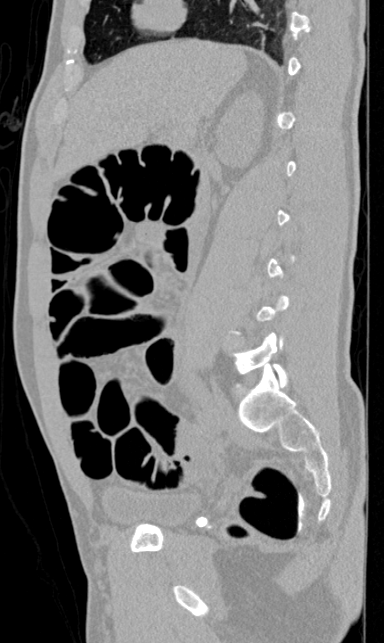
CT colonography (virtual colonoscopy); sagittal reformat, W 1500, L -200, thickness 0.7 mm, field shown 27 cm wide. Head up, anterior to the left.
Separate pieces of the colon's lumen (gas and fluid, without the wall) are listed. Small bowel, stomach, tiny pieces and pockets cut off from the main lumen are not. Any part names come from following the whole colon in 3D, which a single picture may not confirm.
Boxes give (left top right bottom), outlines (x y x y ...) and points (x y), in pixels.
Position: supine (lying on the back), as the fluid layers on the posterior side.
The plane lies 3 cm right of the midline. The open lumen of the colon shows in 5 places.
1. Transverse colon near the right colic (hepatic) flexure: (48 166 122 253); 4.0 cm wide; gas only.
2. Cecum: outline (93 279 97 279 102 286 116 292 118 295 132 300 134 304 131 307 116 313 91 312 90 310 94 295 92 293 90 283); 1.8 cm wide; no fluid.
3. Right colic (hepatic) flexure: (100 146 198 224); 2.6 cm wide; gas-filled, no fluid.
4. Rectum: (229 527 245 536); 0.7 cm wide; gas only.
5. Rectum near the sigmoid colon: (240 469 304 538); 3.1 cm wide; 10% of it is fluid, tagged bright, near 480 HU, up to 6 mm deep, fluid at (296 491 304 533).